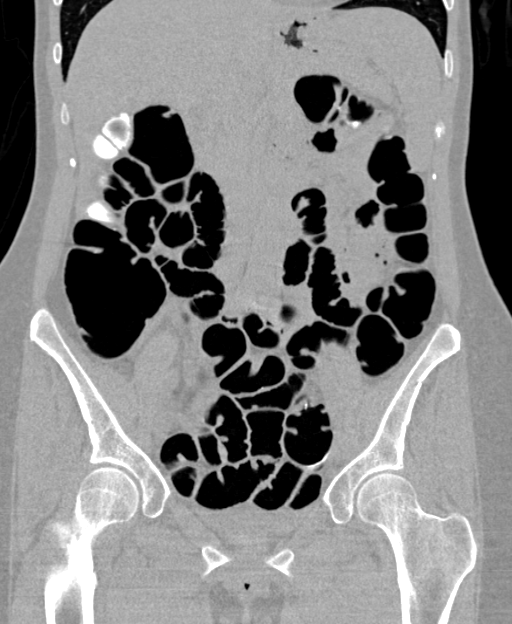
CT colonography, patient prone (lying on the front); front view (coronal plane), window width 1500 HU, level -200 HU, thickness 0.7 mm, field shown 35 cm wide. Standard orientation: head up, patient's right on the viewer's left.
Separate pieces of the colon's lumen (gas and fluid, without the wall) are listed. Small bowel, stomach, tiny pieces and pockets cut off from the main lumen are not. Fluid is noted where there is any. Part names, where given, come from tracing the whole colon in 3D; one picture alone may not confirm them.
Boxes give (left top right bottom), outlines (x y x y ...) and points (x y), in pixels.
The open lumen of the colon shows in 14 places.
1. Ascending colon near the cecum, on the patient's right: outline (82 220 97 222 120 234 118 240 135 253 130 264 147 259 165 289 163 300 151 316 144 318 139 334 116 356 104 356 90 348 83 336 91 335 77 322 66 291 65 274 72 249 93 254 104 251 102 246 76 243 74 229); 5.3 cm wide; gas-filled; some tagged residue lies along the wall.
2. Right colic (hepatic) flexure, on the patient's right: (92 117 129 158); 1.8 cm wide; fluid-filled, almost no gas, contrast-tagged, about 720 HU.
3. Transverse colon running into the right colic (hepatic) flexure, on the patient's right: (129 105 192 183); 3.4 cm wide.
4. Transverse colon, on the patient's right: (163 183 182 202); 1.1 cm wide.
5. Sigmoid colon, near the midline: outline (215 324 221 324 227 329 238 329 244 337 245 344 243 354 218 376 216 375 215 366 224 360 224 356 222 354 210 355 203 348 204 332); 2.0 cm wide.
6. Sigmoid colon, near the midline: outline (268 356 276 357 282 363 283 375 278 382 261 385 252 391 232 392 221 387 220 383 222 380 245 362 250 363 247 376 255 376); 1.6 cm wide.
7. Sigmoid colon, on the patient's left: (285 405 331 464); 2.2 cm wide; gas-filled; some tagged residue lies along the wall.
8. Descending colon near the splenic flexure, on the patient's left: (295 76 338 121); 2.5 cm wide.
9. Descending colon near the splenic flexure, on the patient's left: (349 96 371 118); 1.1 cm wide.
10. Junction of the sigmoid and descending colon, on the patient's left: (357 315 402 374); 2.5 cm wide.
11. Transverse colon, on the patient's left: (367 288 382 310); 0.9 cm wide.
12. Transverse colon near the splenic flexure, on the patient's left: outline (393 137 399 137 403 142 401 151 409 166 406 172 415 174 422 184 422 197 412 204 423 206 425 221 422 227 414 230 389 230 385 212 398 205 382 202 377 192 378 187 386 181 382 178 377 182 369 172 369 160 376 145 381 140); 2.4 cm wide.
13. Transverse colon, on the patient's left: (383 272 434 337); 2.3 cm wide.
14. Transverse colon, on the patient's left: (396 233 427 261); 1.8 cm wide.